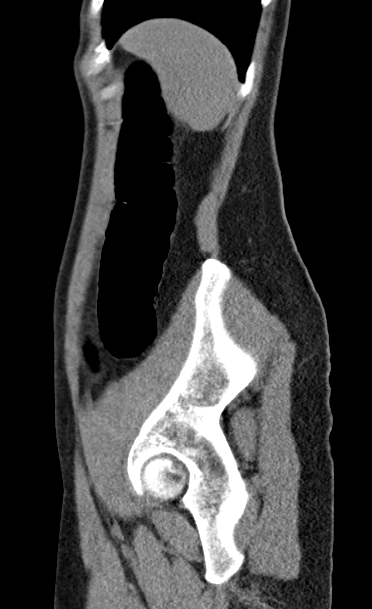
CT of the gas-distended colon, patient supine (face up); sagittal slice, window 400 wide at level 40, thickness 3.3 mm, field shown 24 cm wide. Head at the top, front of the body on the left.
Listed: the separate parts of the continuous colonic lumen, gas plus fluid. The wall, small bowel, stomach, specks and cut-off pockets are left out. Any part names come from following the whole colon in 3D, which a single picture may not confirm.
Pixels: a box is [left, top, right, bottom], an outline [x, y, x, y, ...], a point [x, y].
The plane lies 9 cm left of the midline. One piece of colon lumen.
1. Descending colon near the sigmoid colon: outline [142, 67, 151, 74, 155, 95, 169, 125, 163, 136, 169, 143, 168, 157, 158, 163, 171, 170, 173, 221, 150, 301, 154, 317, 152, 334, 137, 352, 117, 355, 102, 337, 100, 276, 112, 214, 118, 204, 129, 203, 117, 196, 117, 168, 129, 80]; 4.0 cm wide; no fluid.